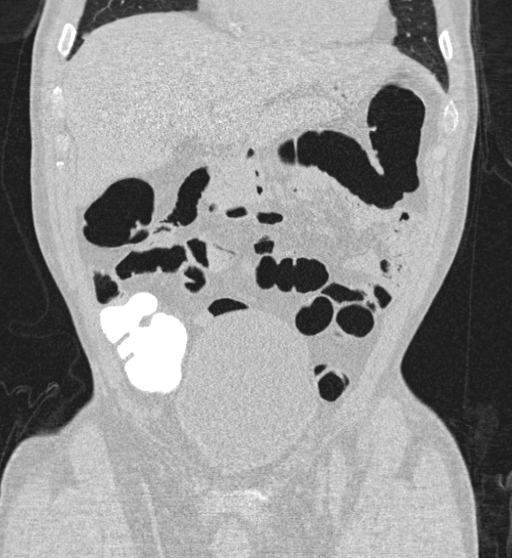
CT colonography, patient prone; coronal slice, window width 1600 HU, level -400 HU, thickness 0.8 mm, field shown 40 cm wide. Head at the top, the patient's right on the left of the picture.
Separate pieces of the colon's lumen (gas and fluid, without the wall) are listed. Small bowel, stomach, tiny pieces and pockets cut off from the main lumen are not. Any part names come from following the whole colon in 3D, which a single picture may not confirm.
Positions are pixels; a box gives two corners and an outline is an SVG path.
8 separate pieces of colon lumen.
1. Transverse colon near the right colic (hepatic) flexure, on the patient's right: x1=84 y1=178 x2=153 y2=246; 3.5 cm wide; no fluid.
2. Cecum near the ascending colon, on the patient's right: outline M137 294H149L157 301L154 312L140 319L141 326L149 329L161 316H171L185 329L180 380L165 392L141 389L131 382L126 366L132 355L123 358L118 352L128 335L112 342L100 325L101 317L116 311L103 309L121 306Z; 4.0 cm wide; filled with fluid, tagged (730 HU).
3. Sigmoid colon, on the patient's left: x1=257 y1=256 x2=327 y2=292; 2.5 cm wide; no fluid.
4. Transverse colon, on the patient's left: x1=279 y1=141 x2=294 y2=161; 1.1 cm wide; gas-filled, no fluid.
5. Sigmoid colon, on the patient's left: x1=296 y1=297 x2=332 y2=334; 2.1 cm wide; gas-filled, no fluid.
6. Transverse colon, on the patient's left: outline M390 85L411 91L424 110L414 160L417 186L404 190L402 197L387 208L365 202L316 164L301 163L297 146L299 138L308 131L319 135L324 131L340 133L359 145L369 164L382 176L385 171L370 137L377 126H370L367 121L372 99Z; 3.9 cm wide; gas-filled, no fluid.
7. Sigmoid colon, on the patient's left: x1=319 y1=373 x2=343 y2=400; 1.8 cm wide; filled with gas.
8. Sigmoid colon, on the patient's left: x1=336 y1=305 x2=373 y2=336; 2.2 cm wide; no fluid.